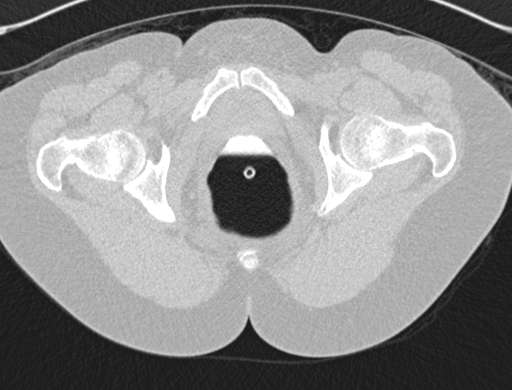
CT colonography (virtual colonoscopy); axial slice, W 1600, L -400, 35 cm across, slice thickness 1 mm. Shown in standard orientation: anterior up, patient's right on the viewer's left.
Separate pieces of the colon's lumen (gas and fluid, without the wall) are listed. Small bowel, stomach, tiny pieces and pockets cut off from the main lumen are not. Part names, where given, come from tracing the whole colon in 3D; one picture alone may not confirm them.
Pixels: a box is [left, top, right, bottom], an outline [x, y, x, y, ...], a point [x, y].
Position: prone, as the fluid layers on the anterior side.
The slice lies about 14 cm below the iliac crests. The open lumen of the colon shows in one place.
| Part | Side | Place | Width | Content |
| --- | --- | --- | --- | --- |
| rectum | near the midline | [208, 136, 290, 235] | 5.2 cm | about 15% fluid, tagged (560 HU), up to 14 mm deep, fluid at [220, 136, 273, 156] |